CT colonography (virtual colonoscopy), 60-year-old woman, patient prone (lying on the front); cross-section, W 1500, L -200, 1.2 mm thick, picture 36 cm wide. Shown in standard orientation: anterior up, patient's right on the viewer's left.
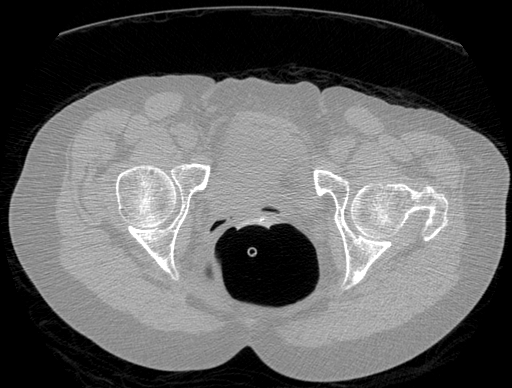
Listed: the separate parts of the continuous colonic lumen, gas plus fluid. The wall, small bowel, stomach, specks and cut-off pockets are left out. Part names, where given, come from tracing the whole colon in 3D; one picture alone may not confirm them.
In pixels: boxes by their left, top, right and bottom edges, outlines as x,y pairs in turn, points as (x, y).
The slice lies about 14 cm below the top of the iliac crests. One piece of colon lumen.
| Part | Side | Place | Width | Content |
| --- | --- | --- | --- | --- |
| rectum | near the midline | (l=216, t=224, r=317, b=305) | 5.3 cm | no fluid |